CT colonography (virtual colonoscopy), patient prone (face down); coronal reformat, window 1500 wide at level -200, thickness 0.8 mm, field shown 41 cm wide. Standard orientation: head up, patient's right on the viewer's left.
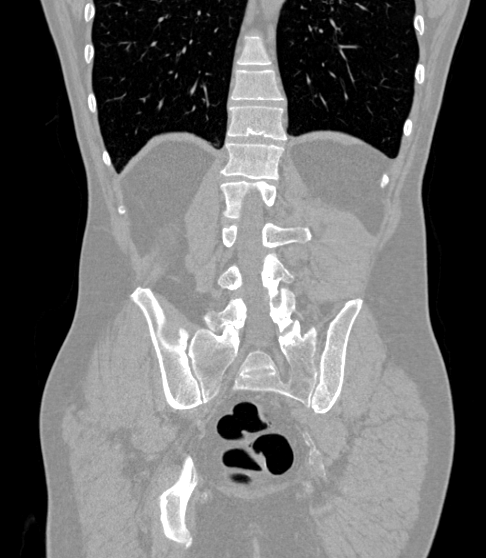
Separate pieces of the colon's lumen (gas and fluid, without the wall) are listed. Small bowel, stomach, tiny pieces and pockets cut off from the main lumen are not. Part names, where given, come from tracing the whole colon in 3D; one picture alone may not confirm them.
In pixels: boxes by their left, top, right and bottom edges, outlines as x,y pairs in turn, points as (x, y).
Colon lumen: 3 pieces.
Sigmoid colon near the rectum, near the midline, at outline (241,403,253,405,256,409,258,419,266,426,254,431,243,428,240,430,240,436,236,438,226,438,218,431,218,423,224,416,231,416,234,413,234,408): 2.0 cm wide, filled with gas. Rectum, near the midline, at outline (232,449,242,450,260,468,254,469,248,467,226,465,223,461,224,454): 1.5 cm wide, gas-filled, no fluid. Rectosigmoid region, near the midline, at (l=253, t=434, r=292, b=473): 2.2 cm wide, gas-filled, no fluid.